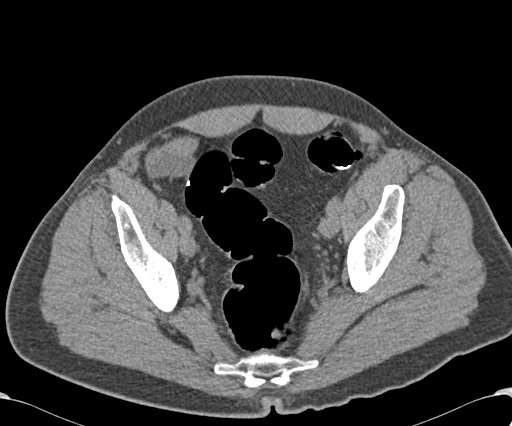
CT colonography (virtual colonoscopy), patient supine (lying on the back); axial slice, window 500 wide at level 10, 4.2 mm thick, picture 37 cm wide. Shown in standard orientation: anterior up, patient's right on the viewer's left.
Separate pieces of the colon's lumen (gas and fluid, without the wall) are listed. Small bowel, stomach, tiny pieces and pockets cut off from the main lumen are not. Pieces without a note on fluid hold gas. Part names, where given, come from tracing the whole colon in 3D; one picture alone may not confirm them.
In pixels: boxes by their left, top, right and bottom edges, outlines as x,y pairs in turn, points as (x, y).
Height: about 11 cm below the iliac crests. 3 separate pieces of colon lumen.
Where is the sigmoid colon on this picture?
Sigmoid colon near the rectum, across the midline, outline (211,154,224,158,229,173,229,181,221,185,219,193,223,195,229,189,244,192,264,210,260,219,263,223,272,220,289,233,289,250,274,255,291,262,297,272,298,291,282,319,269,325,268,345,243,345,225,310,226,296,231,291,241,293,246,287,243,281,234,279,233,273,238,265,251,262,254,252,233,256,231,248,226,250,209,234,203,222,205,214,195,214,187,203,190,179,200,161), 3.9 cm wide; near the midline, (l=233, t=130, r=280, b=183), 2.0 cm wide; on the patient's left, outline (335,139,344,142,354,154,359,154,355,154,346,165,339,164,335,160,330,161,328,167,331,169,329,170,323,168,311,159,309,149,311,144,315,141,320,140,324,145,326,145), 1.5 cm wide, gas-filled; some tagged residue lies along the wall.